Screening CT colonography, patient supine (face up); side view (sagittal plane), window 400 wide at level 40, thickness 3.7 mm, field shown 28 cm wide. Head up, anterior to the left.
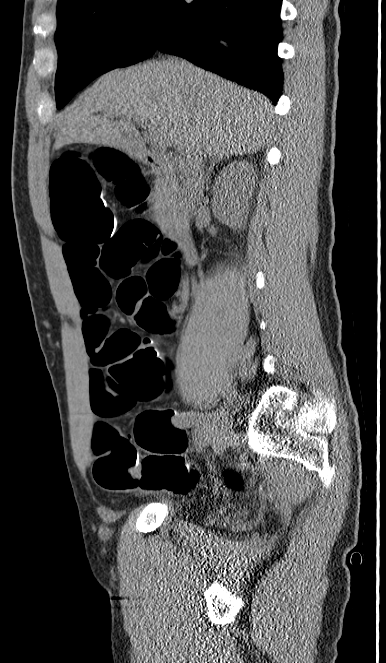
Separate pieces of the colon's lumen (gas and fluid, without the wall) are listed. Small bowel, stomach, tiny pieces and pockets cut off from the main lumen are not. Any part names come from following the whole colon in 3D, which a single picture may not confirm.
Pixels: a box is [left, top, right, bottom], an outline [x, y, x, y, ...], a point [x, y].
The plane lies 4 cm right of the midline. The open lumen of the colon shows in 7 places.
Transverse colon at [50, 159, 112, 241]: 3.4 cm wide, gas, with bright residue at its wall. Sigmoid colon at [93, 424, 136, 487]: 2.1 cm wide, no fluid. Hepatic flexure running into the ascending colon at outline [105, 150, 120, 154, 135, 166, 135, 168, 118, 181, 115, 180, 117, 177, 116, 174, 110, 179, 101, 172, 96, 163, 97, 155, 101, 151]: 1.8 cm wide, filled with gas. Cecum at outline [147, 348, 151, 350, 146, 355, 138, 357, 148, 360, 160, 360, 159, 390, 149, 398, 140, 398, 126, 391, 128, 389, 111, 374, 109, 369, 121, 366]: 2.6 cm wide, filled with gas. Ascending colon near the hepatic flexure at outline [135, 173, 142, 183, 145, 195, 142, 200, 131, 204, 123, 200, 119, 196, 117, 187]: 1.7 cm wide, no fluid. Sigmoid colon at [135, 411, 184, 451]: 2.6 cm wide, gas-filled, no fluid. Sigmoid colon at [141, 457, 194, 491]: 2.2 cm wide, gas only.